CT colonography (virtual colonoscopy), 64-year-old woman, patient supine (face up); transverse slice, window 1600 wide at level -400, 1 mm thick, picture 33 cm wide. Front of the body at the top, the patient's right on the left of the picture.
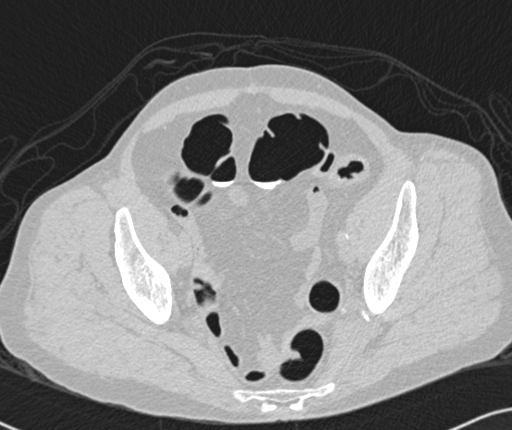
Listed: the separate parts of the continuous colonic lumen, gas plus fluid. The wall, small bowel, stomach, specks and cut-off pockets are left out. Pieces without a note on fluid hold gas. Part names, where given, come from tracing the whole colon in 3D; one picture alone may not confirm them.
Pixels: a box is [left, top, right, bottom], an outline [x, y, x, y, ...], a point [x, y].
Height: about 9 cm below the top of the iliac crests. The open lumen of the colon shows in 6 places.
Colon, on the patient's right, at [176, 179, 202, 200]: 1.3 cm wide. Colon, on the patient's right, at [182, 115, 235, 185]: 2.6 cm wide, under 5% fluid, tagged (970 HU), up to 4 mm deep, fluid at [213, 180, 231, 185]. Colon, near the midline, at [249, 114, 327, 188]: 3.0 cm wide, about 5% fluid, tagged (940 HU), up to 7 mm deep, fluid at [254, 178, 282, 188]. Colon at outline [306, 330, 313, 331, 320, 337, 322, 344, 320, 356, 312, 369, 303, 378, 286, 378, 281, 373, 282, 365, 289, 361, 303, 360, 300, 352, 292, 347, 292, 342, 297, 334]: 1.6 cm wide. Colon, on the patient's left, at [310, 282, 338, 311]: 1.8 cm wide. Colon, on the patient's left, at [338, 162, 362, 177]: 0.6 cm wide.
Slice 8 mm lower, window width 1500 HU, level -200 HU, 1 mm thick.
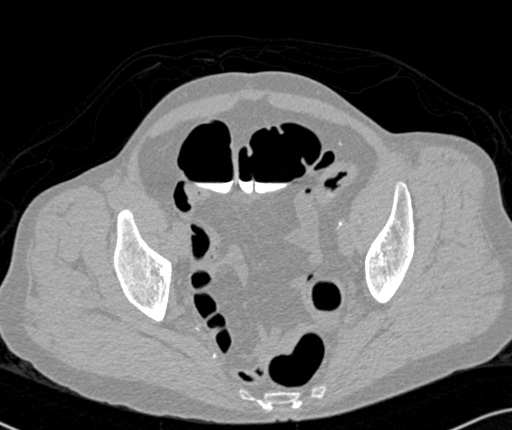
4 separate pieces of colon lumen.
Colon, across the midline, at [178, 121, 320, 192]: 3.3 cm wide, about 10% fluid, tagged bright, near 1020 HU, up to 10 mm deep, fluid at [193, 178, 287, 192]. Colon at outline [308, 334, 316, 335, 323, 346, 323, 355, 314, 372, 304, 383, 299, 385, 285, 385, 275, 381, 270, 375, 271, 361, 281, 355, 291, 355, 302, 337]: 2.0 cm wide. Colon, on the patient's left, at [313, 283, 339, 309]: 1.7 cm wide. Colon, on the patient's left, at [325, 173, 345, 188]: 0.5 cm wide.
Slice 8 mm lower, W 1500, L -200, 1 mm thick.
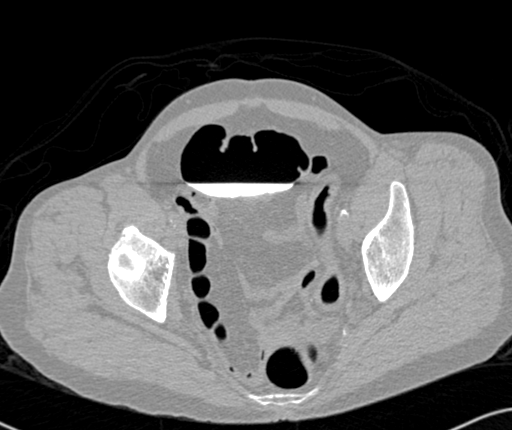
The open lumen of the colon shows in 4 places.
Colon, near the midline, at [181, 125, 307, 197]: 3.2 cm wide, about 20% fluid, contrast-tagged, about 950 HU, up to 11 mm deep, fluid at [188, 181, 292, 197]. Colon, near the midline, at [267, 348, 306, 387]: 2.2 cm wide. Colon, on the patient's left, at [313, 187, 327, 228]: 0.8 cm wide. Colon, on the patient's left, at [322, 278, 337, 301]: 1.0 cm wide.